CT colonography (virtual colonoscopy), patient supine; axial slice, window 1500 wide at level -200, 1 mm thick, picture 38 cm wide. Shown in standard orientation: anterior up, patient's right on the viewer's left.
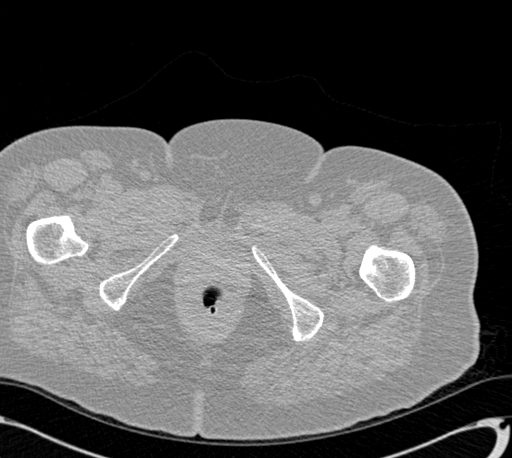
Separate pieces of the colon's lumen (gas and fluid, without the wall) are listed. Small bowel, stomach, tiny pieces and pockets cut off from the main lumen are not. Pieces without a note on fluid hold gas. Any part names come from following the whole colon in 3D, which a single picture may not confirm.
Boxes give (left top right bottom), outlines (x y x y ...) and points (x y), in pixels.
The slice lies about 19 cm below the iliac crests. Colon lumen: one piece.
Rectum at (204 291 216 305): 0.8 cm wide.